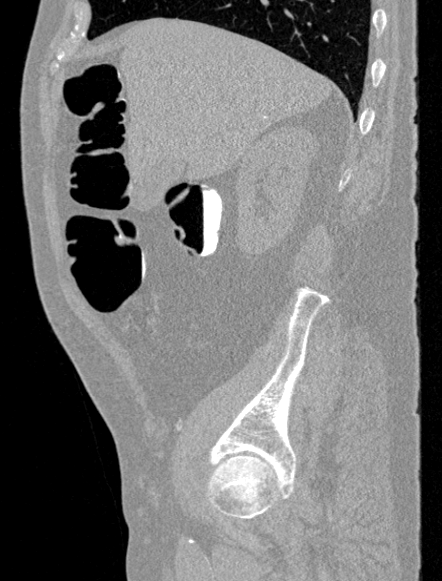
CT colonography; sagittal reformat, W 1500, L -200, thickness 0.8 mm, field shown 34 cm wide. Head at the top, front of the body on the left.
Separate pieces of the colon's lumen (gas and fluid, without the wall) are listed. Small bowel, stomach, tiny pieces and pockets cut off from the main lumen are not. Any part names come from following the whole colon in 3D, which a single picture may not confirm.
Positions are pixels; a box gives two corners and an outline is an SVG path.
The fluid lies against the back wall of the bowel, so the patient is supine (face up).
The plane lies 9 cm right of the midline. 6 separate pieces of colon lumen.
1. Transverse colon: outline M103 64L114 67L120 84L113 102L122 101L125 105L124 110L119 112L122 119L117 122L123 126L124 132L120 134L123 140L117 147L78 151L83 144L93 142L90 138L80 139L81 124L93 120L105 103L97 101L85 115H78L65 100L64 84L69 79L82 76L90 67Z; 2.7 cm wide; no fluid.
2. Cecum-ascending junction: x1=66 y1=215 x2=140 y2=311; 4.6 cm wide; gas-filled; some tagged residue lies along the wall.
3. Transverse colon: x1=71 y1=152 x2=128 y2=209; 3.6 cm wide; gas-filled, no fluid.
4. Ascending colon near the cecum: x1=119 y1=221 x2=134 y2=236; 0.8 cm wide; gas only.
5. Hepatic flexure: x1=166 y1=183 x2=186 y2=203; 0.6 cm wide; no fluid.
6. Hepatic flexure running into the ascending colon: x1=170 y1=185 x2=221 y2=254; 3.2 cm wide; 45% of it is fluid, tagged (830 HU), up to 18 mm deep, fluid at x1=199 y1=186 x2=221 y2=254.